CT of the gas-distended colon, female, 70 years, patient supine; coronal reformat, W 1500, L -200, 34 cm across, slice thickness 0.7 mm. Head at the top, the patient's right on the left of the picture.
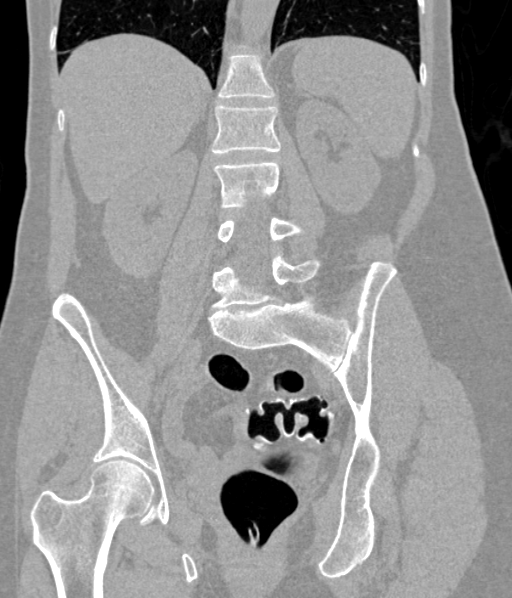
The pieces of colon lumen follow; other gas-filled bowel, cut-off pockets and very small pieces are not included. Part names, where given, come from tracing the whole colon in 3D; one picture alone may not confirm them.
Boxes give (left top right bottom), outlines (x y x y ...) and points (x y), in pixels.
Colon lumen: 5 pieces.
1. Sigmoid colon, near the midline: (209 355 247 389); 1.8 cm wide; gas-filled, no fluid.
2. Rectum, near the midline: outline (244 472 256 472 282 481 296 497 293 511 275 526 261 545 257 523 250 520 255 535 248 527 248 539 245 540 226 516 222 505 223 486 232 476); 3.1 cm wide; filled with gas.
3. Sigmoid colon, near the midline: outline (263 404 282 404 281 407 284 408 274 411 272 421 278 434 275 439 269 439 261 433 257 433 251 437 249 433 249 423 252 413 256 413 259 417 264 416 266 413); 1.2 cm wide; no fluid.
4. Sigmoid colon, on the patient's left: (275 371 302 392); 1.3 cm wide; gas-filled, no fluid.
5. Sigmoid colon, on the patient's left: outline (311 399 317 400 318 403 316 405 318 408 320 407 320 402 322 404 325 402 326 404 325 406 321 406 317 412 319 417 328 418 326 421 326 432 321 438 323 440 321 441 321 438 316 437 313 431 309 429 300 435 299 431 307 426 310 418 305 412 301 412 300 410 293 411 293 424 290 432 287 432 285 429 284 412 286 414 288 411 290 412 292 405 294 404 303 404); 1.1 cm wide; gas, with bright residue at its wall.